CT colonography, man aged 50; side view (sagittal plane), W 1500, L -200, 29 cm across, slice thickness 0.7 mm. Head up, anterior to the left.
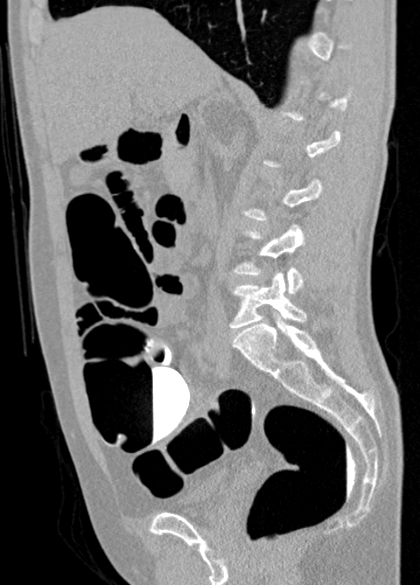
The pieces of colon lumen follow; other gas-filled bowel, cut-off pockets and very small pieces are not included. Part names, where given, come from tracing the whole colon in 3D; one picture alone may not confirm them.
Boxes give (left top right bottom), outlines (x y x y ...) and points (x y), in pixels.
Patient supine (lying on the back): fluid settles along the back wall.
The plane lies 3 cm right of the midline. Colon lumen: 5 pieces.
| Part | Place | Width | Content |
| --- | --- | --- | --- |
| transverse colon | outline (85 194 96 195 108 204 114 215 113 227 128 238 144 265 152 291 147 304 135 307 104 294 97 296 88 290 86 280 77 277 66 213 69 203) | 4.1 cm | no fluid |
| cecum near the ascending colon | outline (101 325 137 329 145 336 142 349 118 359 131 368 145 362 150 369 172 369 188 389 188 404 174 428 133 452 122 447 128 438 125 433 118 432 114 442 108 442 93 421 84 368 86 363 107 358 86 357 83 343 91 330) | 5.0 cm | fluid fills about 25%, tagged (2020 HU), up to 27 mm deep, fluid at (149 368 188 444) |
| sigmoid colon | outline (154 450 162 455 170 470 182 480 182 486 178 491 163 498 153 494 143 484 140 475 133 470 133 462 139 455) | 2.1 cm | gas only |
| sigmoid colon | outline (228 390 241 391 249 398 250 428 245 442 231 449 221 439 222 452 218 457 185 473 171 457 168 445 200 418 214 430 209 412 220 414 219 397) | 2.8 cm | gas-filled; some tagged residue lies along the wall |
| rectum near the sigmoid colon | outline (285 405 310 411 336 430 354 462 353 484 349 498 323 520 284 533 252 538 247 523 259 490 275 473 300 470 270 442 264 428 268 413) | 4.0 cm | about 5% fluid, contrast-tagged, about 670 HU, up to 7 mm deep, fluid at (345 447 354 498) |